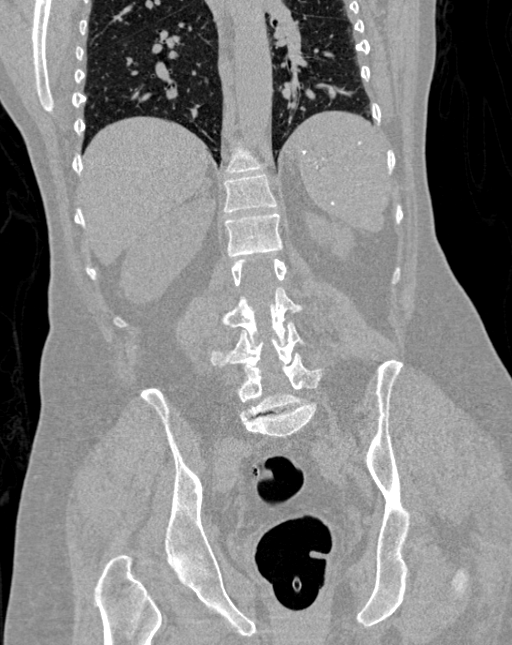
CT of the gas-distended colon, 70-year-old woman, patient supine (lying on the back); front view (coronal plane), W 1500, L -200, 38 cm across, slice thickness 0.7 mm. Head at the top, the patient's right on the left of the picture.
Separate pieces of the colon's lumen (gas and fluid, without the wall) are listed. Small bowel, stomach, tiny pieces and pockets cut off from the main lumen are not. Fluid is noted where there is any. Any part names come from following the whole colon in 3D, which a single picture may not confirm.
In pixels: boxes by their left, top, right and bottom edges, outlines as x,y pairs in turn, points as (x, y).
2 separate pieces of colon lumen.
1. Rectum: (l=256, t=516, r=330, b=609); 3.9 cm wide.
2. Sigmoid colon near the rectum, on the patient's left: (l=258, t=456, r=302, b=500); 2.1 cm wide.